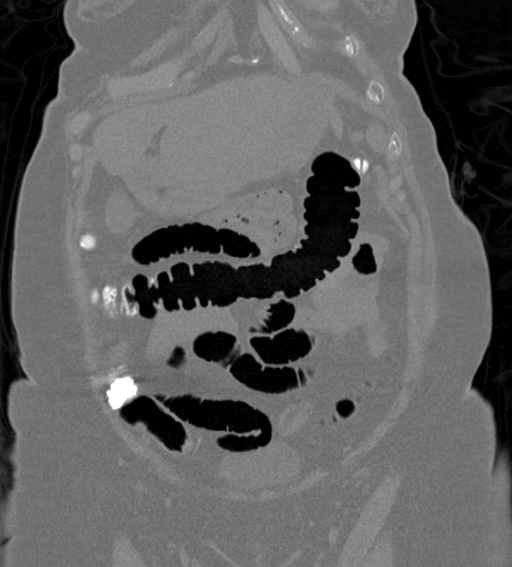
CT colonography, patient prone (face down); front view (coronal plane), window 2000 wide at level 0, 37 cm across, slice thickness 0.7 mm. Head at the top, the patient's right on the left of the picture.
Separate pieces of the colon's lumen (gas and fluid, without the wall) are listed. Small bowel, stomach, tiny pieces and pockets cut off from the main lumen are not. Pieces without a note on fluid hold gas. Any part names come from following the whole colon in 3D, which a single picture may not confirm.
Pixels: a box is [left, top, right, bottom], an outline [x, y, x, y, ...], a point [x, y].
7 separate pieces of colon lumen.
| Part | Side | Place | Width | Content |
| --- | --- | --- | --- | --- |
| transverse colon running into the hepatic flexure | on the patient's right | [80, 233, 94, 249] | 1.1 cm | filled with fluid, contrast-tagged, about 670 HU |
| transverse colon | on the patient's right | [104, 288, 115, 307] | 0.7 cm | fluid-filled, almost no gas, tagged (680 HU) |
| cecum | on the patient's right | [107, 377, 136, 408] | 1.6 cm | filled with fluid, contrast-tagged, about 2720 HU |
| transverse colon | on the patient's right | [121, 302, 136, 315] | 0.9 cm | about 80% fluid, tagged bright, near 400 HU, fluid at [121, 302, 136, 312] |
| left colic (splenic) flexure running into the transverse colon | across the midline | outline [325, 153, 344, 158, 359, 178, 358, 184, 343, 186, 358, 196, 358, 216, 349, 218, 357, 228, 347, 239, 347, 253, 335, 257, 336, 267, 323, 268, 321, 279, 290, 297, 279, 289, 269, 297, 239, 295, 226, 305, 213, 305, 209, 298, 203, 306, 196, 295, 190, 309, 178, 297, 178, 308, 169, 310, 160, 296, 151, 302, 153, 316, 141, 315, 139, 302, 128, 297, 136, 295, 138, 275, 148, 289, 157, 289, 158, 276, 165, 272, 172, 282, 171, 268, 181, 262, 190, 276, 193, 265, 206, 262, 234, 270, 269, 268, 273, 258, 301, 249, 301, 240, 309, 238, 307, 182, 315, 174, 315, 159] | 3.3 cm | gas, with bright residue at its wall |
| sigmoid colon | on the patient's left | [337, 400, 352, 416] | 1.0 cm | gas |
| left colic (splenic) flexure | on the patient's left | [350, 157, 368, 173] | 1.0 cm | fluid-filled, almost no gas, tagged (700 HU) |